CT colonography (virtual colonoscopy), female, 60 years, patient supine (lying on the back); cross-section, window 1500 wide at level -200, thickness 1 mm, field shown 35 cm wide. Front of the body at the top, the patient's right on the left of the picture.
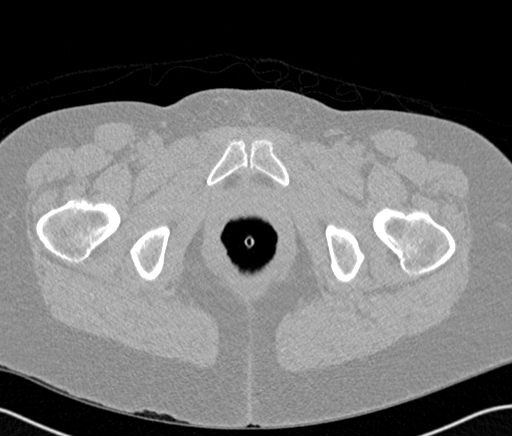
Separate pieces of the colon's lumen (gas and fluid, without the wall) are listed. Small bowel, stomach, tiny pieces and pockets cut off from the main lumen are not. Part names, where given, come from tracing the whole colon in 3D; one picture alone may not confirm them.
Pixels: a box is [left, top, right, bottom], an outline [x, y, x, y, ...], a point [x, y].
Level: about 15 cm below the iliac crests. One piece of colon lumen.
1. Rectum, near the midline: [221, 219, 276, 271]; 3.3 cm wide; gas-filled, no fluid.
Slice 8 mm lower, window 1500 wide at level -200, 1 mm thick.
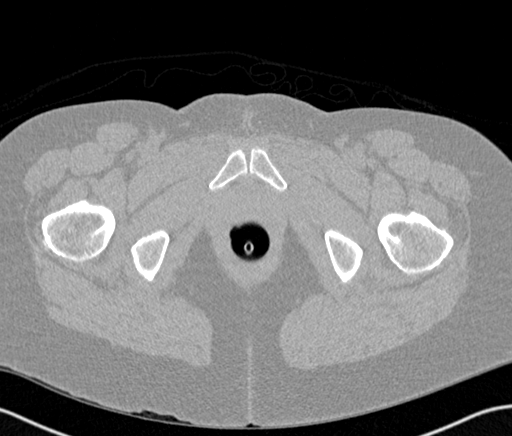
One piece of colon lumen.
1. Rectum, near the midline: [231, 225, 268, 257]; 1.1 cm wide; no fluid.